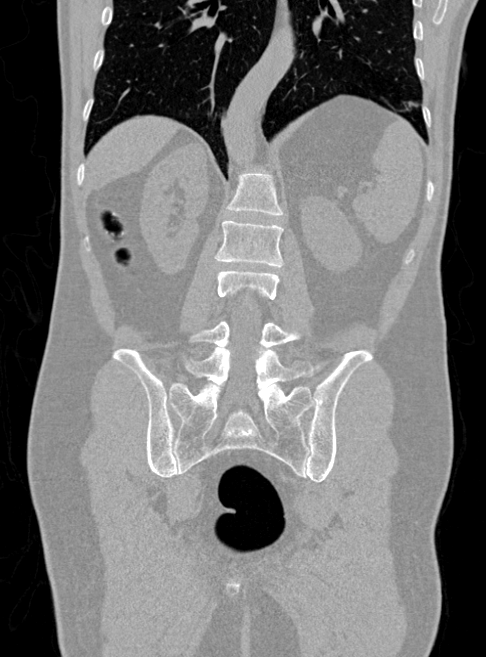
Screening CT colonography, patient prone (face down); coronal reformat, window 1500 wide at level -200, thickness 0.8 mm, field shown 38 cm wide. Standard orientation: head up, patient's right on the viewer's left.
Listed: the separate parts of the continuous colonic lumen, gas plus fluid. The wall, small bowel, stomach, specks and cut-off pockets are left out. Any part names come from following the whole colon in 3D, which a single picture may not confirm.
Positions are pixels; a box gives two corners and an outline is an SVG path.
The open lumen of the colon shows in 2 places.
1. Colon, on the patient's right: x1=104 y1=214 x2=119 y2=231; 0.7 cm wide; filled with gas.
2. Rectum, near the midline: x1=216 y1=466 x2=284 y2=551; 3.8 cm wide; no fluid.